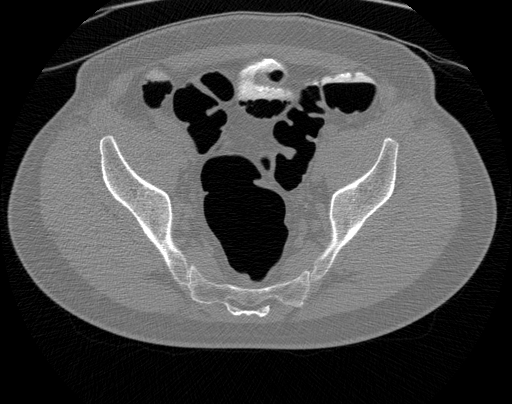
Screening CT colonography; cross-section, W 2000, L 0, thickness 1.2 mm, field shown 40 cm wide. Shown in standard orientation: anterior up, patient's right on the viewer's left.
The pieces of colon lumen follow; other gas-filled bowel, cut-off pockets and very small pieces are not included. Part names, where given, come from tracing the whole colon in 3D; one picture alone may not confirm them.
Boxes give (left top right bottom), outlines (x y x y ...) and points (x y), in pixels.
Position: prone (lying on the front), as the fluid layers on the front side.
The slice lies about 9 cm below the iliac crests. 4 separate pieces of colon lumen.
1. Sigmoid colon, on the patient's right: outline (190 85 217 103 204 111 207 116 211 116 218 110 223 111 226 115 225 122 218 128 219 136 203 153 199 152 188 131 190 122 180 119 174 110 176 91); 2.5 cm wide; gas-filled, no fluid.
2. Sigmoid colon, on the patient's right: outline (215 72 222 75 232 86 232 95 227 100 221 99 217 96 201 80 201 78 204 75); 1.4 cm wide; filled with gas.
3. Rectum near the sigmoid colon, near the midline: (201 156 287 280); 5.4 cm wide; no fluid.
4. Sigmoid colon, on the patient's left: outline (346 72 361 72 374 81 372 99 364 110 345 112 338 106 329 106 324 86 318 87 319 99 314 104 322 112 306 114 310 118 321 118 323 123 315 137 304 135 314 144 314 151 297 185 285 189 275 178 276 156 280 154 291 160 297 150 278 141 273 133 276 123 294 124 287 114 293 108 304 111 300 102 303 90 309 89 309 82); 2.9 cm wide; 15% of it is fluid, contrast-tagged, about 570 HU, up to 12 mm deep, fluid at (308 72 374 87).